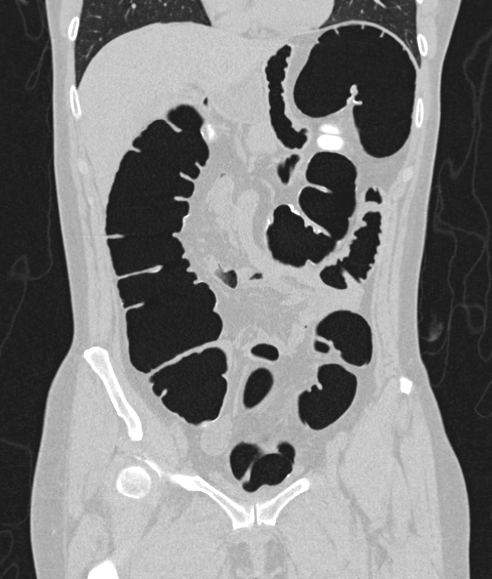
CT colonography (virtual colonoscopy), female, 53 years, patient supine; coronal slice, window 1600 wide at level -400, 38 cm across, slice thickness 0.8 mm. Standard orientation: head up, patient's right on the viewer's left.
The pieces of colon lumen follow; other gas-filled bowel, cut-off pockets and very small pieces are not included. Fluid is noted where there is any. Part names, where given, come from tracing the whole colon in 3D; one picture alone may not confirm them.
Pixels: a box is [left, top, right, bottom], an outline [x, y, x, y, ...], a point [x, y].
10 separate pieces of colon lumen.
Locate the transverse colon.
On the patient's left, outline [323, 152, 343, 156, 355, 170, 354, 206, 347, 217, 347, 229, 317, 262, 310, 258, 299, 265, 284, 262, 273, 256, 267, 234, 279, 206, 292, 206, 305, 228, 310, 226, 314, 234, 331, 237, 303, 212, 299, 201, 303, 189, 319, 186, 308, 180, 306, 172, 312, 158], 3.3 cm wide, a little fluid, tagged (660 HU), fluid at [289, 207, 299, 214]; stretch from the descending colon to the transverse colon, on the patient's left, outline [358, 25, 362, 30, 365, 26, 380, 30, 380, 38, 385, 33, 393, 38, 406, 52, 415, 74, 407, 137, 396, 151, 381, 157, 368, 153, 361, 142, 353, 109, 363, 101, 355, 99, 359, 92, 355, 83, 349, 87, 345, 105, 322, 116, 302, 112, 294, 97, 297, 79, 311, 50, 320, 42, 318, 39, 329, 30, 338, 35, 338, 28], 4.6 cm wide; on the patient's left, [317, 125, 342, 150], 1.3 cm wide, fluid-filled, almost no gas, tagged bright, near 620 HU.
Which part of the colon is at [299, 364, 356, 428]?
Sigmoid colon, 2.9 cm wide.
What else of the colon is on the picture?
Ascending colon near the cecum, on the patient's right, outline [181, 106, 200, 117, 208, 152, 204, 164, 194, 162, 195, 177, 178, 172, 193, 189, 188, 197, 173, 197, 188, 208, 171, 236, 183, 249, 185, 271, 196, 278, 192, 283, 204, 283, 213, 293, 212, 311, 221, 328, 215, 339, 145, 372, 131, 361, 126, 318, 144, 301, 124, 306, 118, 281, 157, 273, 163, 265, 116, 273, 108, 239, 125, 236, 107, 234, 107, 206, 124, 156, 141, 151, 134, 140, 156, 120, 181, 132, 168, 117], 5.5 cm wide.
Cecum, on the patient's right, [151, 348, 226, 423], 4.4 cm wide.
Sigmoid colon, near the midline, outline [283, 443, 293, 449, 290, 471, 276, 484, 263, 483, 252, 491, 246, 490, 243, 486, 250, 481, 254, 461, 249, 463, 238, 479, 231, 466, 232, 451, 238, 445, 246, 444, 257, 449, 259, 458, 268, 454, 281, 455, 279, 446], 2.4 cm wide.
Sigmoid colon, near the midline, [244, 369, 271, 406], 1.8 cm wide.
Sigmoid colon, on the patient's left, [315, 341, 328, 352], 0.7 cm wide.
Sigmoid colon near the descending colon, on the patient's left, [317, 311, 371, 365], 3.0 cm wide.